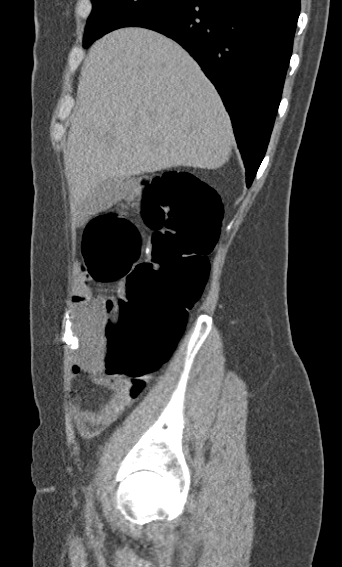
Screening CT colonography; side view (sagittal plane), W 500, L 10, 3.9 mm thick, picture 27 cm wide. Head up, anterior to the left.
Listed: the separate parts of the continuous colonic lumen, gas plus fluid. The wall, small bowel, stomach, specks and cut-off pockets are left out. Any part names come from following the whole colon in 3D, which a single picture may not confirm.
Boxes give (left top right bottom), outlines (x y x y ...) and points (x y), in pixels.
Patient prone (face down): fluid settles along the front wall.
The plane lies 8 cm right of the midline. Colon lumen: 2 pieces.
1. Stretch from the right colic (hepatic) flexure to the cecum: outline (171 172 211 188 222 207 211 250 179 255 206 258 202 290 190 307 183 305 183 328 154 369 136 376 85 371 75 363 82 349 75 337 80 320 101 311 118 329 121 309 106 307 109 301 130 302 127 277 138 265 161 269 153 259 154 233 178 232 166 225 175 217 169 203 156 202 162 211 157 227 147 223 143 211 152 182 158 179 160 185); 4.7 cm wide; about 10% fluid, untagged (30 HU), up to 29 mm deep, fluid at (75 311 111 374).
2. Transverse colon: (82 214 139 280); 3.9 cm wide; gas only.